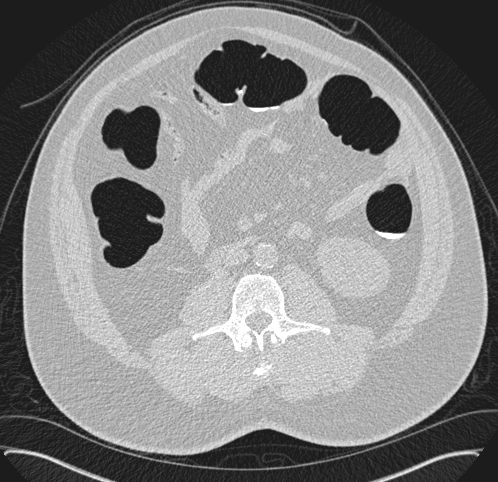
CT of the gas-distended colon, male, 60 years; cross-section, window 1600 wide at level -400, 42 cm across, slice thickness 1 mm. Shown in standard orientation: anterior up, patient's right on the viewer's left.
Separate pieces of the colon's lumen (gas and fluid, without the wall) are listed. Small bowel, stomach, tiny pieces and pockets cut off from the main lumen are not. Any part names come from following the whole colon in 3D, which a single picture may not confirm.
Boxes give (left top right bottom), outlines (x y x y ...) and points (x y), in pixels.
Patient supine: fluid settles along the back wall.
The slice lies about 5 cm above the top of the iliac crests. 5 separate pieces of colon lumen.
1. Ascending colon, on the patient's right: (91 178 163 267); 4.2 cm wide; gas-filled, no fluid.
2. Transverse colon, on the patient's right: (102 106 159 168); 3.4 cm wide; gas only.
3. Transverse colon, across the midline: outline (232 40 264 47 261 59 270 54 281 61 291 61 304 73 304 88 274 109 250 109 243 100 246 84 234 89 237 96 234 101 218 100 196 81 195 73 207 56 213 51 223 52 223 43); 3.9 cm wide; gas, with bright residue at its wall.
4. Sigmoid colon, on the patient's left: (319 75 399 153); 4.2 cm wide; no fluid.
5. Descending colon, on the patient's left: (366 184 411 237); 3.6 cm wide; 5% of it is fluid, contrast-tagged, about 1120 HU, up to 7 mm deep, fluid at (377 230 403 237).
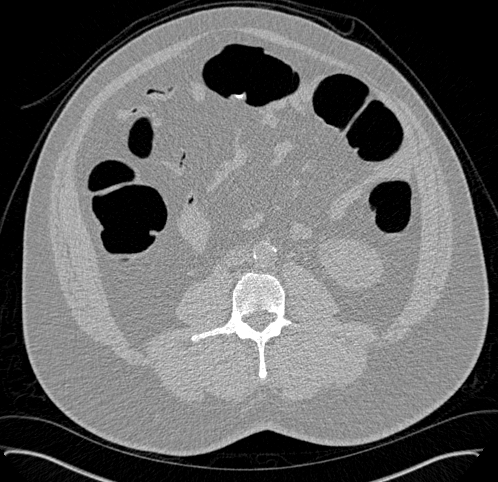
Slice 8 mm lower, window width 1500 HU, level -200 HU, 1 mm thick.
The open lumen of the colon shows in 7 places.
1. Ascending colon, on the patient's right: (88 161 133 190); 2.0 cm wide; gas only.
2. Ascending colon, on the patient's right: (93 185 166 252); 4.5 cm wide; filled with gas.
3. Transverse colon, on the patient's right: (128 118 152 157); 1.8 cm wide; gas-filled, no fluid.
4. Transverse colon, across the midline: (203 44 298 106); 3.9 cm wide; gas-filled; some tagged residue lies along the wall.
5. Sigmoid colon, on the patient's left: (313 74 368 127); 3.7 cm wide; filled with gas.
6. Sigmoid colon, on the patient's left: (346 100 402 160); 3.9 cm wide; filled with gas.
7. Descending colon, on the patient's left: (369 181 410 232); 3.0 cm wide; gas-filled, no fluid.
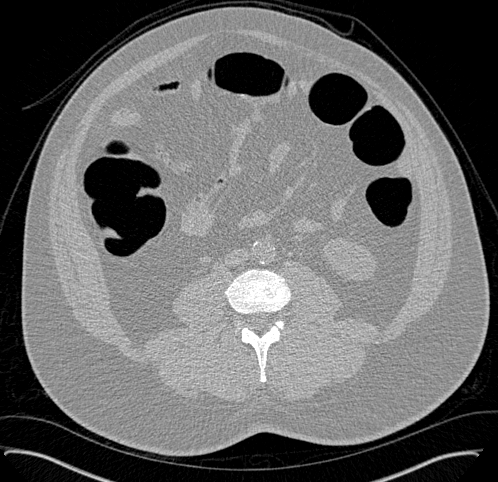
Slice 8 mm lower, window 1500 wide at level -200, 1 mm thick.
The open lumen of the colon shows in 6 places.
1. Ascending colon, on the patient's right: (84 157 165 255); 4.1 cm wide; gas only.
2. Upper cecum or lowest ascending colon, on the patient's right: (107 142 126 153); 0.9 cm wide; gas only.
3. Transverse colon, near the midline: (215 53 283 95); 3.3 cm wide; gas-filled, no fluid.
4. Sigmoid colon, on the patient's left: (309 73 366 124); 4.1 cm wide; gas-filled, no fluid.
5. Sigmoid colon, on the patient's left: (350 106 404 165); 4.1 cm wide; filled with gas.
6. Descending colon, on the patient's left: (366 178 411 226); 3.2 cm wide; no fluid.